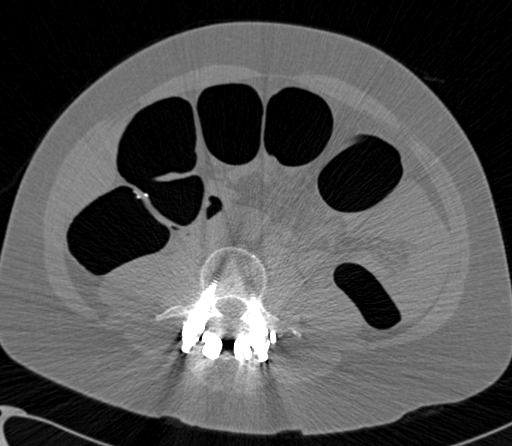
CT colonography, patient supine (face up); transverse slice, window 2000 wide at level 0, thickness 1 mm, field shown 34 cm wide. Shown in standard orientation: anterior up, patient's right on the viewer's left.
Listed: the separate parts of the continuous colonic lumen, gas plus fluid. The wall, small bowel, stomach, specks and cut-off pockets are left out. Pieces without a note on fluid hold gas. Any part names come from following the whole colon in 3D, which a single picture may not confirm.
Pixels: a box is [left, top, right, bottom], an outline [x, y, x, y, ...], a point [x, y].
Height: about 5 cm above the top of the iliac crests. 6 separate pieces of colon lumen.
| Part | Side | Place | Width |
| --- | --- | --- | --- |
| colon | on the patient's right | outline [122, 186, 131, 189, 134, 198, 167, 229, 168, 237, 158, 250, 96, 274, 72, 254, 67, 234, 86, 207] | 4.6 cm |
| colon | on the patient's right | [117, 97, 203, 224] | 4.5 cm |
| colon | near the midline | [197, 84, 262, 164] | 4.0 cm |
| colon | on the patient's left | [264, 88, 332, 165] | 4.4 cm |
| colon | on the patient's left | [318, 136, 401, 211] | 4.1 cm |
| colon | on the patient's left | outline [342, 264, 358, 265, 370, 273, 398, 311, 399, 320, 386, 328, 371, 325, 356, 303, 334, 279, 336, 269] | 2.1 cm |